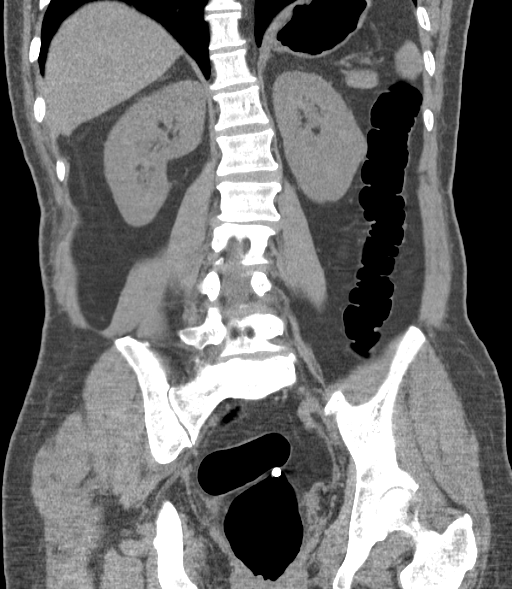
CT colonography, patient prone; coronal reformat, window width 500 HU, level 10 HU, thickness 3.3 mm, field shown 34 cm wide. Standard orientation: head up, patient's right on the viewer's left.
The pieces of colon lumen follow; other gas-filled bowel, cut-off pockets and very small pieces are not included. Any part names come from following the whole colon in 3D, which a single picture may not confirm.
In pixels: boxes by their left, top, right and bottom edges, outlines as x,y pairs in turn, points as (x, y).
The open lumen of the colon shows in 3 places.
Sigmoid colon near the rectum, near the midline, at outline (267,435,277,435,287,443,287,457,282,464,271,465,250,480,221,493,209,492,202,486,199,471,209,455,239,448): 2.6 cm wide, filled with gas. Rectum at (l=225, t=476, r=301, b=578): 4.5 cm wide, gas-filled, no fluid. Descending colon near the left colic (splenic) flexure, on the patient's left, at outline (401,87,420,98,405,132,400,191,392,194,402,200,402,233,390,245,395,254,383,254,392,259,391,269,377,275,392,285,385,296,387,313,371,328,376,339,358,350,344,314,361,306,350,295,360,288,368,238,378,222,366,217,360,200,372,187,363,178,370,160,368,135,381,130,372,122,378,100): 2.5 cm wide, gas-filled, no fluid.